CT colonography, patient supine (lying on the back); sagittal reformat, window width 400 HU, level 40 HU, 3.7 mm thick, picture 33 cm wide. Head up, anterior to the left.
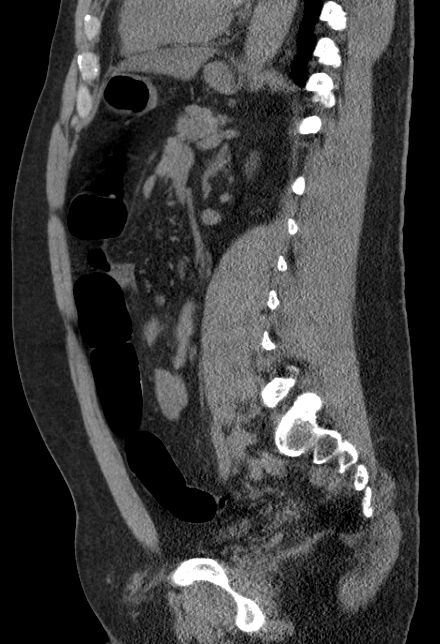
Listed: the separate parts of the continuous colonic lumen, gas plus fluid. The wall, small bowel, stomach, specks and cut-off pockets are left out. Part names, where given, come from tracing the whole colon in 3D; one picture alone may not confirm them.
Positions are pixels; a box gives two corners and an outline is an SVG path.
The plane lies 4 cm left of the midline. Colon lumen: 4 pieces.
Transverse colon at x1=69 y1=196 x2=124 y2=238: 3.0 cm wide, filled with gas. Sigmoid colon at x1=75 y1=274 x2=129 y2=345: 3.2 cm wide, gas only. Sigmoid colon at x1=93 y1=345 x2=140 y2=433: 3.1 cm wide, gas only. Sigmoid colon at outline M140 433L149 434L159 441L185 489L212 498L213 509L207 519L180 517L160 502L132 468L128 446L131 438Z: 2.7 cm wide, no fluid.